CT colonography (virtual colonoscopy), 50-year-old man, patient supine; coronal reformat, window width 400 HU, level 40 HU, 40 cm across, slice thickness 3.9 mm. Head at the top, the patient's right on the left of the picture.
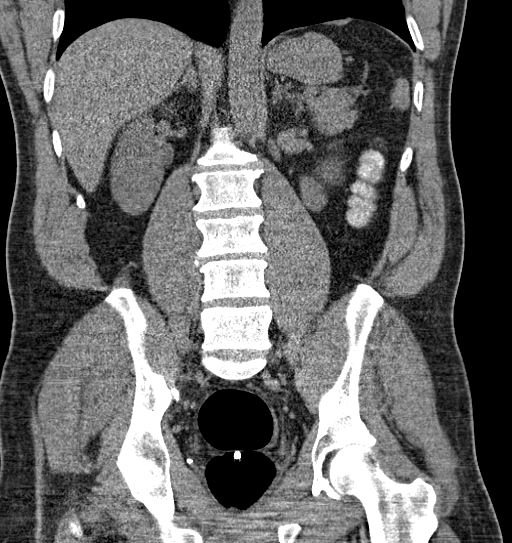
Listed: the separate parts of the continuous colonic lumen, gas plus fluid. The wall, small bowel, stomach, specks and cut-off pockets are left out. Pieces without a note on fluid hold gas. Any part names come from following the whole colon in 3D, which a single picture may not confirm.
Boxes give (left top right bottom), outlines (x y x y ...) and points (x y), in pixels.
4 separate pieces of colon lumen.
Rectum, near the midline, at (199 390 271 448): 4.5 cm wide. Rectum, near the midline, at (207 453 273 504): 3.0 cm wide, gas, with bright residue at its wall. Descending colon, on the patient's left, at (349 203 368 225): 1.2 cm wide, fluid-filled, almost no gas, about 160 HU. Descending colon, on the patient's left, at (360 149 383 183): 1.5 cm wide, fluid-filled, almost no gas, about 160 HU.